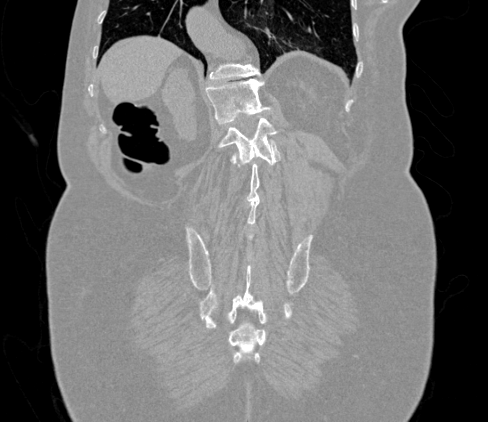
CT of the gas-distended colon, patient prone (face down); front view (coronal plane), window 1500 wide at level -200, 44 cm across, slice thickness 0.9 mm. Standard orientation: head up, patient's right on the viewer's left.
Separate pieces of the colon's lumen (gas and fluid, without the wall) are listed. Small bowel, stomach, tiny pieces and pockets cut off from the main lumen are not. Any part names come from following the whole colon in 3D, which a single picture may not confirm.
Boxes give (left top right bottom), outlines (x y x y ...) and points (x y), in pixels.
Colon lumen: 2 pieces.
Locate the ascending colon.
Right colic (hepatic) flexure running into the ascending colon, on the patient's right, outline (125 102 138 109 150 110 155 116 157 125 150 124 149 127 156 129 154 136 167 148 168 158 163 163 130 157 122 151 119 135 130 137 132 134 122 130 123 126 115 122 113 115 116 107), 2.6 cm wide, gas only; on the patient's right, (124 158 141 172), 0.8 cm wide, no fluid.